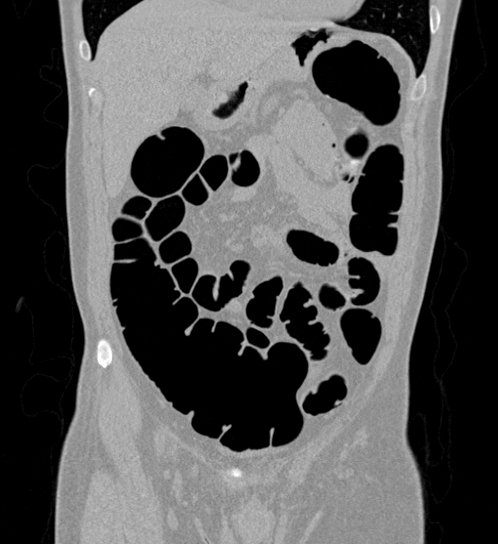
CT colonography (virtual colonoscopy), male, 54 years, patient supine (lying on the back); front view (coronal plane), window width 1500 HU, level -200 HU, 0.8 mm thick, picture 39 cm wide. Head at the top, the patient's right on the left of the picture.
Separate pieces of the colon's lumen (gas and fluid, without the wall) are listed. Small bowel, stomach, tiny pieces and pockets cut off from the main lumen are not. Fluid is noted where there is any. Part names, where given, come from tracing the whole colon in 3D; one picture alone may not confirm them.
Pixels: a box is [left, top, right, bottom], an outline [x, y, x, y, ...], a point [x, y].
The open lumen of the colon shows in 9 places.
1. Colonic loop, across the midline: outline [136, 239, 147, 243, 153, 265, 166, 269, 179, 292, 171, 304, 186, 297, 196, 306, 185, 336, 200, 319, 209, 319, 212, 333, 219, 322, 240, 331, 239, 357, 248, 346, 265, 361, 279, 342, 302, 351, 307, 370, 294, 395, 302, 424, 291, 441, 274, 446, 272, 426, 267, 446, 233, 450, 220, 441, 231, 423, 216, 437, 197, 431, 195, 411, 175, 408, 143, 370, 111, 293, 113, 264, 137, 260, 114, 258, 115, 245]; 6.1 cm wide.
2. Colonic loop, on the patient's right: [112, 219, 141, 241]; 1.6 cm wide.
3. Colonic loop, on the patient's right: [131, 127, 203, 197]; 4.3 cm wide.
4. Colonic loop, on the patient's left: outline [298, 283, 310, 295, 302, 303, 302, 306, 307, 308, 312, 305, 316, 309, 314, 319, 309, 320, 307, 324, 309, 326, 316, 323, 321, 324, 322, 333, 328, 336, 328, 342, 322, 348, 325, 350, 324, 356, 320, 359, 312, 358, 312, 351, 306, 348, 303, 342, 290, 335, 286, 325, 291, 321, 289, 319, 282, 321, 280, 318, 289, 291]; 1.7 cm wide.
5. Colonic loop, on the patient's left: outline [333, 376, 339, 376, 343, 380, 346, 388, 343, 398, 336, 399, 333, 403, 333, 407, 325, 412, 319, 412, 316, 414, 306, 412, 303, 408, 306, 397, 310, 393, 315, 394, 318, 391, 320, 384, 329, 380]; 1.7 cm wide.
6. Colonic loop, on the patient's left: [313, 41, 399, 124]; 4.5 cm wide.
7. Colonic loop, on the patient's left: [341, 309, 380, 364]; 2.7 cm wide.
8. Colonic loop, on the patient's left: [346, 134, 367, 156]; 1.6 cm wide.
9. Colonic loop, on the patient's left: [350, 145, 402, 254]; 3.5 cm wide.